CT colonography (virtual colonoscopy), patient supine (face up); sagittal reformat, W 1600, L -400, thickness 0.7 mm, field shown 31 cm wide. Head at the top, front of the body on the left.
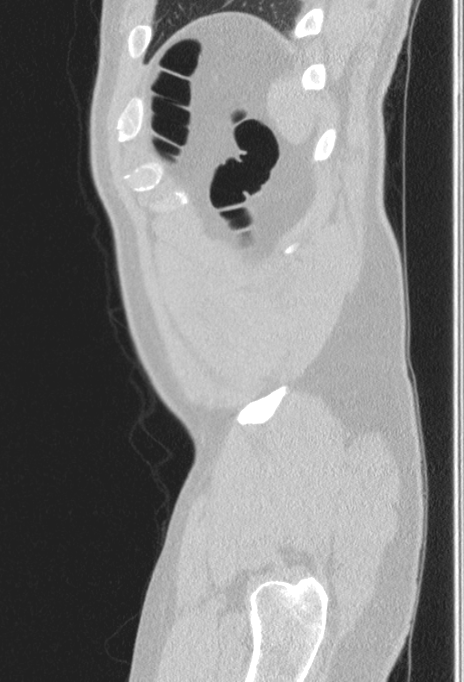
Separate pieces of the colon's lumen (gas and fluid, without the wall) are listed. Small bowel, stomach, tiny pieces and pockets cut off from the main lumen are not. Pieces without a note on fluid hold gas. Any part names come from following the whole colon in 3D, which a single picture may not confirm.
Boxes give (left top right bottom), outlines (x y x y ...) and points (x y), in pixels.
The plane lies 14 cm left of the midline. 5 separate pieces of colon lumen.
Left colic (splenic) flexure running into the transverse colon at (152 73 189 144): 2.0 cm wide. Transverse colon near the left colic (splenic) flexure at (154 139 177 154): 0.6 cm wide. Left colic (splenic) flexure at (161 40 199 75): 1.9 cm wide. Descending colon at outline (247 120 257 121 271 132 277 146 276 160 268 170 267 179 255 191 250 193 243 189 243 200 215 206 211 199 211 187 217 170 229 159 241 163 243 159 240 156 248 153 246 149 240 148 235 136 236 127): 2.1 cm wide. Descending colon at (222 208 247 226): 0.8 cm wide.